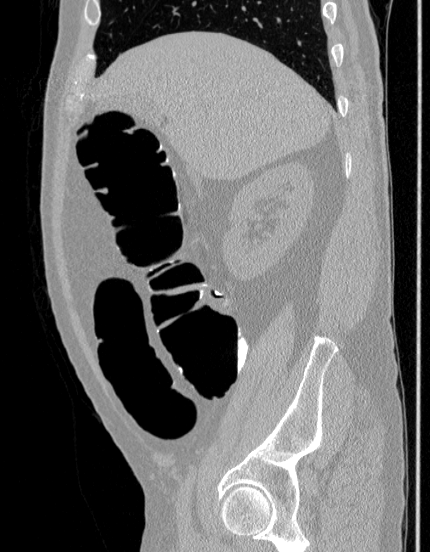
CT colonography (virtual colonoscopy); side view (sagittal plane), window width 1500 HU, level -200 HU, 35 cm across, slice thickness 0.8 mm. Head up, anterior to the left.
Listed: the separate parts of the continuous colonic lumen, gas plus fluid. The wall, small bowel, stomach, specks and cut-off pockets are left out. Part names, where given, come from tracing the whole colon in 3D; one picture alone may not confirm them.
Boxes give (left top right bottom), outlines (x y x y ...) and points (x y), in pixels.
Patient supine (face up): fluid settles along the posterior wall.
The plane lies 8 cm right of the midline. 4 separate pieces of colon lumen.
Ascending colon near the right colic (hepatic) flexure at outline (109 112 123 113 132 119 134 124 122 129 122 133 149 131 158 141 155 152 165 154 160 166 171 171 180 208 164 215 179 219 181 241 175 251 157 262 137 265 122 253 116 238 126 226 113 225 116 216 106 211 96 195 107 195 109 188 94 189 85 174 85 170 96 168 99 163 83 166 77 155 77 142 89 133 87 128 78 131 95 117): 5.3 cm wide, gas-filled; some tagged residue lies along the wall. Sigmoid colon at outline (111 278 129 282 138 295 148 346 169 374 169 387 194 406 193 426 179 437 162 438 140 426 104 375 98 354 104 340 96 335 94 304 100 283): 4.5 cm wide, gas-filled, no fluid. Upper cecum or lowest ascending colon at outline (185 263 194 265 200 272 203 280 195 282 193 281 189 284 173 287 158 288 157 290 150 285 150 281 153 278 163 274 175 266): 1.7 cm wide, gas-filled, no fluid. Cecum at outline (195 291 198 298 184 313 206 305 220 315 232 317 247 345 241 369 221 397 207 398 199 393 162 341 161 329 184 314 171 316 157 325 152 311 152 295 171 297): 5.6 cm wide, fluid fills about 5%, tagged bright, near 1320 HU, up to 11 mm deep, fluid at (235 332 247 369).